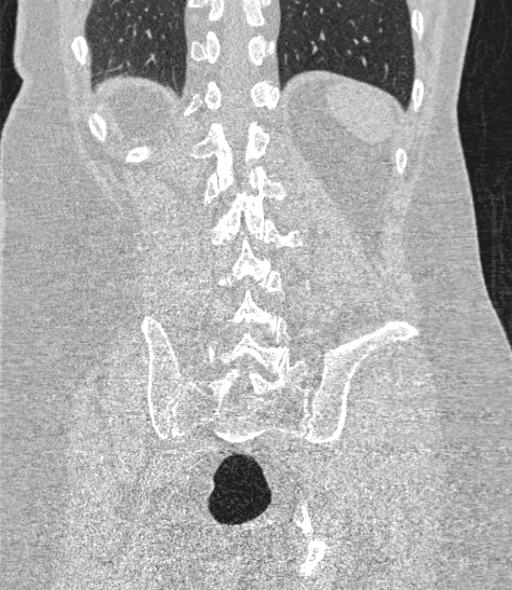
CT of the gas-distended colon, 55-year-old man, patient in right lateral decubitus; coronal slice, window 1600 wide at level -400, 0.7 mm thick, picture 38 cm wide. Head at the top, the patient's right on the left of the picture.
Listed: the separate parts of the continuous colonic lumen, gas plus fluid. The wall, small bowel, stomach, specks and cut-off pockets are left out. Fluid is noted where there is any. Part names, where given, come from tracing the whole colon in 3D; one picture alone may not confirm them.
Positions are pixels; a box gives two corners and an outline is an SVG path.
The open lumen of the colon shows in one place.
| Part | Side | Place | Width | Content |
| --- | --- | --- | --- | --- |
| rectum | near the midline | x1=208 y1=453 x2=271 y2=524 | 4.0 cm | gas-filled; some tagged residue lies along the wall |